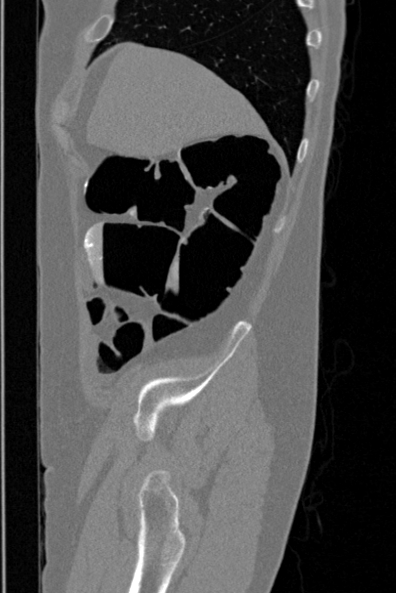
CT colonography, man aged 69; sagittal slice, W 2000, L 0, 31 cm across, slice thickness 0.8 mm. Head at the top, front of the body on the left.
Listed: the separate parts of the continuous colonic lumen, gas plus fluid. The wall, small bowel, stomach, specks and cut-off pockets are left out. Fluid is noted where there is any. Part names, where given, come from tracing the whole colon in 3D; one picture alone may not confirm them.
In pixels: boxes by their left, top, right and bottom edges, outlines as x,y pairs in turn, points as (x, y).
Patient prone: fluid settles along the front wall.
The plane lies 11 cm right of the midline. The open lumen of the colon shows in 2 places.
1. Loop of colon: outline (230,135,263,139,280,175,258,234,248,239,252,249,240,276,225,287,228,294,219,304,191,320,162,308,158,294,141,285,143,295,95,281,83,240,101,222,173,231,179,238,163,293,177,296,181,246,210,214,247,235,215,209,205,209,237,178,230,173,225,183,197,185,181,155,188,146); 5.0 cm wide; about 5% fluid, contrast-tagged, about 280 HU, up to 18 mm deep, fluid at (l=83, t=223, r=105, b=284).
2. Loop of colon: (l=84, t=156, r=194, b=230); 4.0 cm wide; a little fluid, contrast-tagged, about 280 HU, up to 6 mm deep, fluid at (l=130, t=210, r=137, b=216).